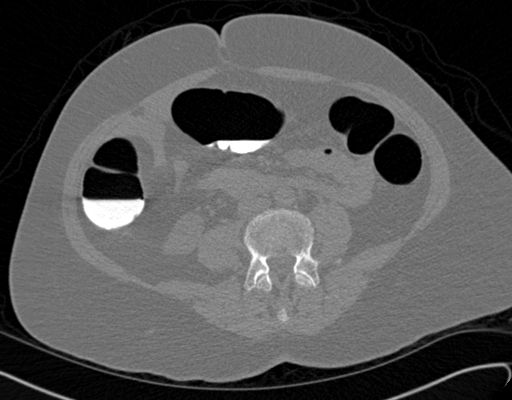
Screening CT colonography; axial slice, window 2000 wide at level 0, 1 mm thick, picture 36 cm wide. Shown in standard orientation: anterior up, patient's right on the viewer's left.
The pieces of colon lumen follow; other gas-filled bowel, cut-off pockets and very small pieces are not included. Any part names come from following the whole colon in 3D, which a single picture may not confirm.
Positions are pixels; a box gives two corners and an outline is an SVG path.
Position: supine (face up), as the fluid layers on the back side.
Level: about 2 cm above the iliac crests. Colon lumen: 4 pieces.
1. Colon, on the patient's right: x1=83 y1=139 x2=143 y2=228; 3.8 cm wide; about 40% fluid, contrast-tagged, about 1020 HU, up to 23 mm deep, fluid at x1=83 y1=196 x2=143 y2=228.
2. Colon, on the patient's right: x1=172 y1=89 x2=282 y2=153; 4.1 cm wide; 10% of it is fluid, tagged bright, near 1410 HU, up to 11 mm deep, fluid at x1=206 y1=139 x2=269 y2=153.
3. Colon, on the patient's left: x1=329 y1=97 x2=393 y2=153; 2.8 cm wide; gas-filled, no fluid.
4. Colon, on the patient's left: x1=374 y1=135 x2=420 y2=183; 3.2 cm wide; gas only.